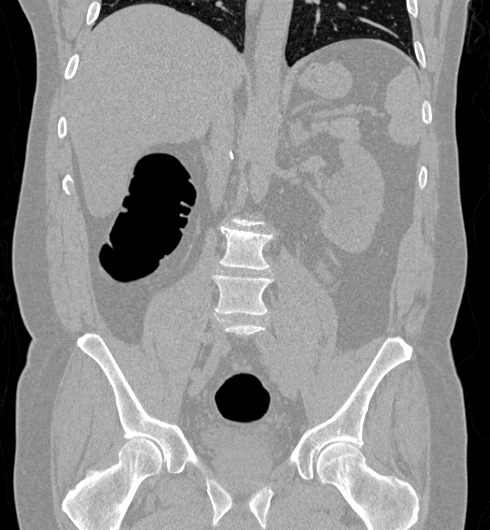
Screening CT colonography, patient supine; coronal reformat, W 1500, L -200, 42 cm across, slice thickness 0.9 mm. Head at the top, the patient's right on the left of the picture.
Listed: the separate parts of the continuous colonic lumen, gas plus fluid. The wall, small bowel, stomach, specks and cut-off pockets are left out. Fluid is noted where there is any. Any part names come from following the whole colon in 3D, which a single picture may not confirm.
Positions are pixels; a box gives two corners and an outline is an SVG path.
The open lumen of the colon shows in 2 places.
1. Ascending colon near the cecum, on the patient's right: outline M156 153L174 157L184 168L195 191L194 203L179 201L189 208L187 214H178L187 220L178 228V243L158 260L156 267L145 276L119 280L101 264L100 251L105 244L113 248L110 234L119 214L128 211L123 202L131 193L129 187L136 165L143 157Z; 4.9 cm wide.
2. Upper rectum or lowest sigmoid colon, near the midline: x1=215 y1=374 x2=269 y2=422; 3.9 cm wide.